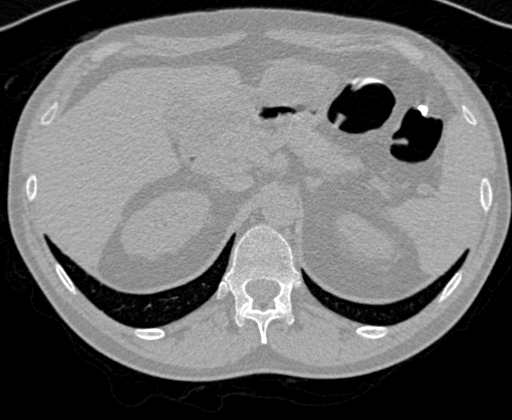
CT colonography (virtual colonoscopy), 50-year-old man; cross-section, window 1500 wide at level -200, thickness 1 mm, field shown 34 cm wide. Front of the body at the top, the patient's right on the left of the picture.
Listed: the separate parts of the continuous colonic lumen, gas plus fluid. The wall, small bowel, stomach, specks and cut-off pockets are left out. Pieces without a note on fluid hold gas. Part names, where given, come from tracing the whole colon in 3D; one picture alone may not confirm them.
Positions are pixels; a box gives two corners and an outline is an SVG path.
The fluid lies against the front wall of the bowel, so the patient is prone (lying on the front).
The slice lies about 14 cm above the iliac crests. Colon lumen: 2 pieces.
1. Transverse colon near the left colic (splenic) flexure, on the patient's left: x1=328 y1=78 x2=394 y2=132; 3.2 cm wide; about 10% fluid, contrast-tagged, about 400 HU, up to 7 mm deep, fluid at x1=350 y1=78 x2=382 y2=88.
2. Descending colon near the left colic (splenic) flexure, on the patient's left: x1=391 y1=109 x2=441 y2=161; 2.1 cm wide; gas-filled; some tagged residue lies along the wall.